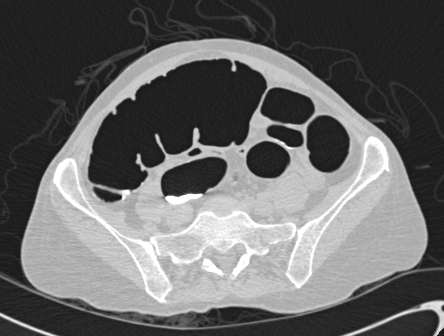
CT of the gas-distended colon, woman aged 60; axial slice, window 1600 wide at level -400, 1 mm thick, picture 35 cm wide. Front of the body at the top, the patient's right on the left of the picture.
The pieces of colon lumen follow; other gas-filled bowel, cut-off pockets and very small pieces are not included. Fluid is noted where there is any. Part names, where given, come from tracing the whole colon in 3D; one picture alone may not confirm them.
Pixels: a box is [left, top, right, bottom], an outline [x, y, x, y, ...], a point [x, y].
Patient supine (lying on the back): fluid settles along the back wall.
Level: about 3 cm below the top of the iliac crests. 7 separate pieces of colon lumen.
| Part | Side | Place | Width | Content |
| --- | --- | --- | --- | --- |
| stretch from the ascending colon to the cecum | on the patient's right | outline [219, 59, 228, 60, 232, 72, 237, 70, 235, 61, 244, 64, 265, 81, 266, 87, 241, 143, 201, 143, 199, 128, 195, 126, 191, 145, 169, 153, 155, 132, 163, 160, 146, 166, 137, 152, 134, 162, 146, 176, 135, 188, 116, 188, 90, 180, 95, 137, 105, 118, 117, 113, 119, 104, 129, 98, 134, 101, 140, 87, 165, 77, 179, 66] | 5.3 cm | gas |
| ascending colon | on the patient's right | [94, 188, 121, 201] | 0.7 cm | gas |
| sigmoid colon | near the midline | [161, 157, 226, 202] | 2.8 cm | 10% of it is fluid, contrast-tagged, about 1580 HU, up to 9 mm deep, fluid at [166, 192, 201, 202] |
| sigmoid colon | on the patient's left | [247, 142, 289, 177] | 2.7 cm | gas |
| transverse colon | on the patient's left | [261, 88, 313, 123] | 2.5 cm | gas |
| transverse colon | on the patient's left | [267, 126, 302, 146] | 1.3 cm | gas |
| junction of the sigmoid and descending colon | on the patient's left | [307, 116, 348, 171] | 3.2 cm | gas |